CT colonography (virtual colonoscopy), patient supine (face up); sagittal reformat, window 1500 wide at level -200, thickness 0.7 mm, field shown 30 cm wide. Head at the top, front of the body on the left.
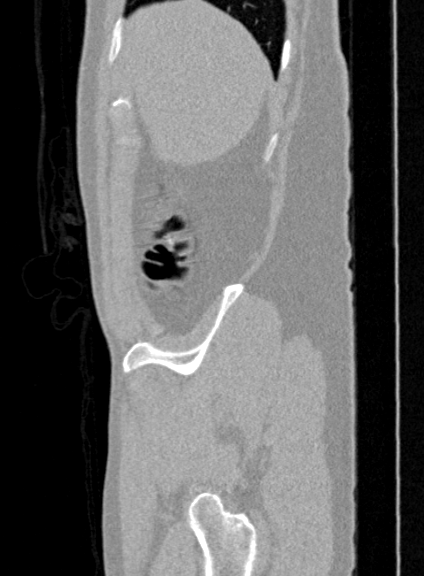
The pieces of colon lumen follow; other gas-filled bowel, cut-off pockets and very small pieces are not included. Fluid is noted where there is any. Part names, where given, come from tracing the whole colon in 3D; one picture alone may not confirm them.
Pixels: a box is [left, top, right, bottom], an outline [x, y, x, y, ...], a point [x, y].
The plane lies 11 cm right of the midline. Colon lumen: one piece.
Ascending colon at outline [157, 245, 161, 245, 168, 252, 170, 252, 175, 259, 175, 266, 179, 269, 183, 269, 179, 272, 179, 276, 173, 275, 170, 277, 152, 278, 146, 274, 143, 267, 145, 262, 156, 264, 160, 267, 164, 265, 164, 263, 161, 261, 146, 257, 146, 253, 149, 251, 153, 253, 159, 252, 154, 247]: 1.0 cm wide.